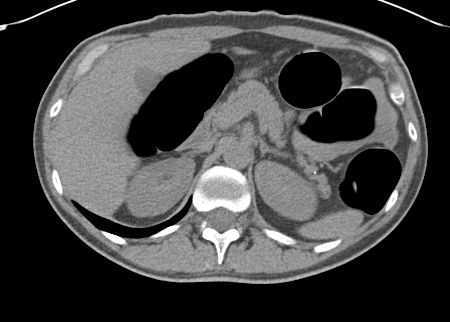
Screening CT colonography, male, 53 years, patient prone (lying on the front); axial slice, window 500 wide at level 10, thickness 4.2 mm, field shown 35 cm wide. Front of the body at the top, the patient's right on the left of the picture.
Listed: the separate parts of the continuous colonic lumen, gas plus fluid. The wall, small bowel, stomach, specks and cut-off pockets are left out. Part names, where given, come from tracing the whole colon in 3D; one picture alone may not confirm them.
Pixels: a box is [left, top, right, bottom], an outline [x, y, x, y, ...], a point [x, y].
The slice lies about 14 cm above the top of the iliac crests. 5 separate pieces of colon lumen.
| Part | Side | Place | Width | Content |
| --- | --- | --- | --- | --- |
| transverse colon running into the hepatic flexure | on the patient's right | outline [208, 55, 222, 56, 230, 65, 221, 90, 178, 144, 161, 149, 151, 140, 154, 149, 144, 151, 133, 137, 142, 109, 166, 78] | 4.2 cm | filled with gas |
| transverse colon | on the patient's left | [280, 53, 339, 107] | 3.9 cm | gas-filled, no fluid |
| transverse colon | on the patient's left | [308, 90, 373, 139] | 3.3 cm | gas only |
| descending colon | on the patient's left | [342, 187, 356, 205] | 0.8 cm | gas-filled, no fluid |
| descending colon | on the patient's left | [348, 150, 399, 212] | 3.4 cm | gas only |